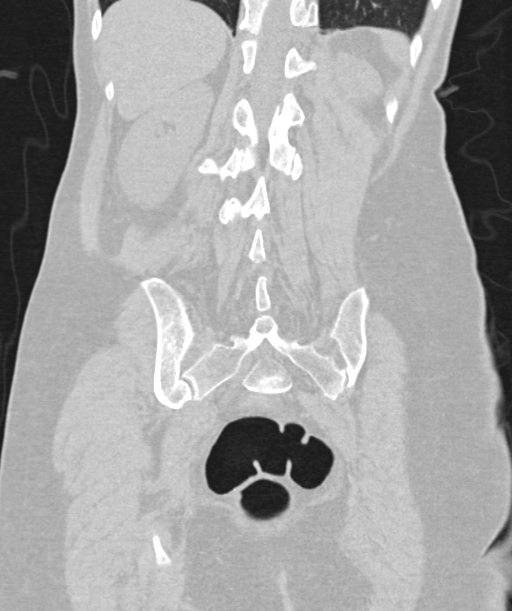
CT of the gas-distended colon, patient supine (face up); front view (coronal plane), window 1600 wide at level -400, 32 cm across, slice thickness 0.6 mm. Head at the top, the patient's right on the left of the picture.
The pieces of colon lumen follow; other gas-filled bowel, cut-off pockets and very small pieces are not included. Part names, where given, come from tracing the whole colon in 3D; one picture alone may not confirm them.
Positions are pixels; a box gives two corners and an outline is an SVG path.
The open lumen of the colon shows in 2 places.
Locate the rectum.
Rectum near the sigmoid colon, across the midline, x1=206 y1=418 x2=332 y2=493, 2.7 cm wide, gas-filled, no fluid; near the midline, x1=242 y1=480 x2=287 y2=517, 2.2 cm wide, gas-filled, no fluid.